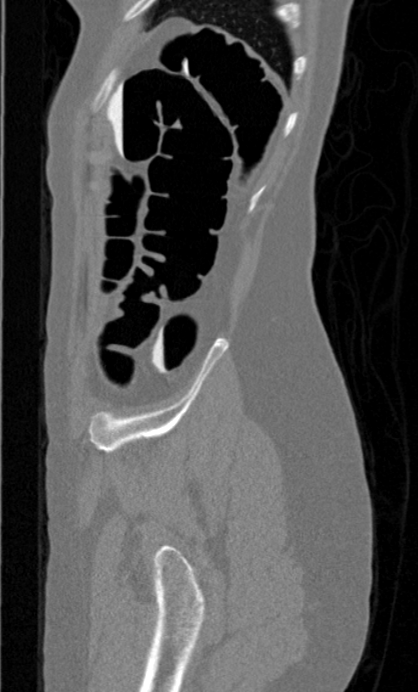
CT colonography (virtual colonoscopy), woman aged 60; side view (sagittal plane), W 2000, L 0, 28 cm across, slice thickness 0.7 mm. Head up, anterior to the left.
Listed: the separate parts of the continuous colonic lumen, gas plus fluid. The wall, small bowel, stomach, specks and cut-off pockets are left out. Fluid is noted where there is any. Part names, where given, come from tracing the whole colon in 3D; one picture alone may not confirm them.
Pixels: a box is [left, top, right, bottom], an outline [x, y, x, y, ...], a point [x, y].
Position: prone (face down), as the fluid layers on the anterior side.
The plane lies 11 cm left of the midline. The open lumen of the colon shows in 5 places.
Colon at outline [152, 69, 180, 75, 206, 102, 230, 136, 232, 151, 221, 158, 229, 159, 231, 168, 220, 196, 226, 201, 223, 222, 208, 229, 217, 242, 213, 262, 205, 274, 196, 274, 199, 286, 177, 299, 162, 282, 159, 297, 154, 290, 143, 292, 141, 302, 158, 306, 148, 335, 134, 347, 105, 345, 132, 360, 129, 380, 121, 383, 105, 370, 101, 337, 109, 322, 125, 314, 120, 304, 135, 270, 155, 274, 142, 258, 166, 260, 143, 243, 144, 236, 167, 233, 146, 228, 149, 197, 170, 196, 151, 189, 148, 169, 157, 156, 173, 158, 161, 151, 163, 137, 183, 125, 179, 117, 165, 124, 157, 99, 156, 150, 129, 160, 120, 155, 106, 116, 107, 95]: 4.0 cm wide, 5% of it is fluid, tagged bright, near 810 HU, up to 12 mm deep, fluid at [106, 81, 124, 155]. Colon at [104, 240, 133, 279]: 1.7 cm wide. Colon at [106, 174, 143, 235]: 1.8 cm wide. Colon at [152, 316, 195, 371]: 2.3 cm wide, about 25% fluid, tagged (710 HU), up to 11 mm deep, fluid at [152, 327, 167, 371]. Colon at outline [204, 28, 223, 35, 226, 45, 241, 44, 244, 53, 259, 62, 263, 72, 259, 80, 268, 81, 280, 97, 281, 107, 261, 156, 248, 170, 238, 151, 235, 130, 239, 125, 230, 123, 212, 92, 200, 82, 201, 75, 192, 76, 188, 58, 182, 58, 179, 71, 170, 70, 160, 59, 171, 41, 197, 34]: 3.4 cm wide, gas, with bright residue at its wall.